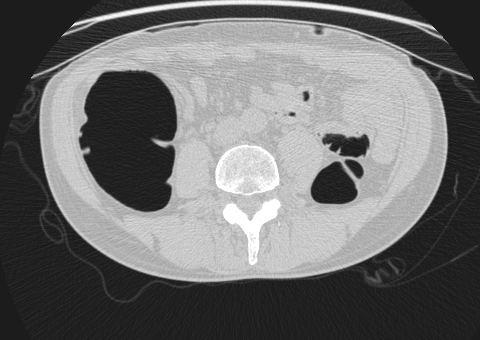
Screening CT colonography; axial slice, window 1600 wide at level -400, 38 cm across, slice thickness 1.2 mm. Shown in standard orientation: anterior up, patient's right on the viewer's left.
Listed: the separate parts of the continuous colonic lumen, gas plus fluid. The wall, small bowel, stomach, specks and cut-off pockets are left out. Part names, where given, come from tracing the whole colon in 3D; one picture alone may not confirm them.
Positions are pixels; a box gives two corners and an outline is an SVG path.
Position: prone (face down), as the fluid layers on the anterior side.
The slice lies about 1 cm above the top of the iliac crests. 3 separate pieces of colon lumen.
Stretch from the ascending colon to the cecum, on the patient's right, at x1=79 y1=62 x2=176 y2=210: 6.1 cm wide, under 5% fluid, not tagged, about 40 HU, up to 10 mm deep, fluid at x1=98 y1=62 x2=143 y2=74. Descending colon, on the patient's left, at x1=311 y1=162 x2=356 y2=203: 2.8 cm wide, gas-filled, no fluid. Descending colon, on the patient's left, at x1=346 y1=160 x2=362 y2=177: 0.7 cm wide, gas only.